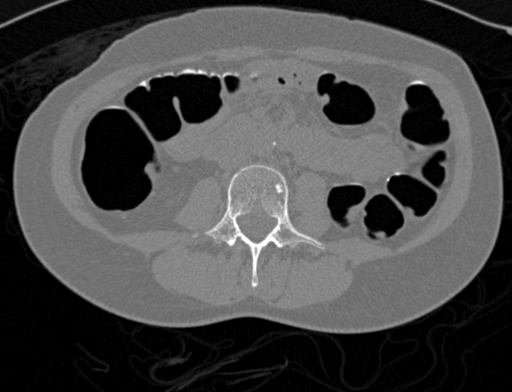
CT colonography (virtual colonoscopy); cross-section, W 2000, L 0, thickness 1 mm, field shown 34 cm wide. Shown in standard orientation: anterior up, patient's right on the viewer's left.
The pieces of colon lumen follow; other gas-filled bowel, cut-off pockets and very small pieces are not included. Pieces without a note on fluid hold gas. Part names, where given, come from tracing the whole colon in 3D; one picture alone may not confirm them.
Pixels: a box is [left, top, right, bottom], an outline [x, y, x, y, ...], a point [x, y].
The fluid lies against the anterior wall of the bowel, so the patient is prone (lying on the front).
The slice lies about 2 cm above the top of the iliac crests. 9 separate pieces of colon lumen.
Ascending colon, on the patient's right, at [82, 110, 153, 209]: 4.2 cm wide. Transverse colon, on the patient's right, at outline [186, 69, 219, 74, 221, 103, 211, 116, 189, 122, 182, 114, 179, 98, 173, 95, 171, 103, 180, 122, 179, 129, 169, 137, 157, 140, 138, 113, 126, 104, 125, 98, 143, 81, 149, 92, 150, 81, 158, 75]: 2.7 cm wide, about 5% fluid, tagged bright, near 420 HU, fluid at [162, 69, 218, 78]. Transverse colon, near the midline, at [224, 72, 237, 90]: 0.8 cm wide, a trace of fluid. Transverse colon, on the patient's left, at outline [325, 72, 326, 75, 334, 76, 333, 84, 345, 82, 359, 87, 367, 94, 373, 105, 373, 113, 369, 119, 360, 123, 339, 123, 328, 117, 324, 107, 330, 102, 330, 96, 327, 92, 320, 94, 318, 90, 319, 79]: 2.6 cm wide. Sigmoid colon near the descending colon, on the patient's left, at outline [344, 186, 359, 186, 364, 190, 363, 197, 357, 203, 350, 205, 346, 209, 346, 212, 342, 217, 345, 221, 343, 223, 344, 224, 332, 216, 328, 205, 328, 198, 331, 190, 336, 187]: 1.6 cm wide. Junction of the sigmoid and descending colon, on the patient's left, at [365, 195, 402, 235]: 2.0 cm wide. Descending colon, on the patient's left, at outline [401, 175, 415, 179, 435, 193, 435, 200, 425, 213, 421, 215, 415, 214, 415, 210, 412, 207, 404, 205, 389, 191, 388, 183, 390, 179, 393, 176, 398, 177]: 1.8 cm wide. Transverse colon, on the patient's left, at [401, 85, 448, 144]: 2.5 cm wide, gas-filled; some tagged residue lies along the wall. Transverse colon, on the patient's left, at outline [440, 151, 444, 154, 444, 158, 438, 161, 438, 164, 443, 168, 443, 179, 436, 186, 424, 176, 423, 167, 436, 153]: 1.2 cm wide.